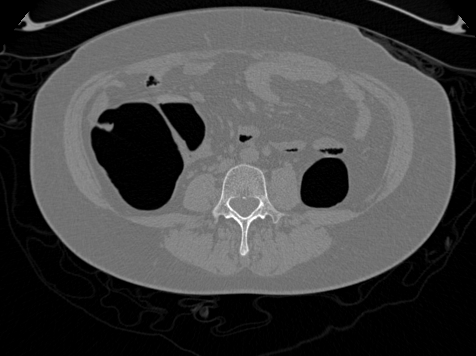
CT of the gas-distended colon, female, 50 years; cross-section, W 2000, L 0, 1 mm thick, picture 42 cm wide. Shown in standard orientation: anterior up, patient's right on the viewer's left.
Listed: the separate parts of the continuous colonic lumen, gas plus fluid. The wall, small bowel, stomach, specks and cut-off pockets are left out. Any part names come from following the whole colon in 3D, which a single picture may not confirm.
Boxes give (left top right bottom), outlines (x y x y ...) and points (x y), in pixels.
Patient prone (lying on the front): fluid settles along the anterior wall.
The slice lies about 1 cm above the iliac crests. 2 separate pieces of colon lumen.
1. Cecum near the ascending colon, on the patient's right: (91 96 204 209); 6.4 cm wide; about 5% fluid, untagged (20 HU), fluid at (121 96 184 110).
2. Descending colon near the sigmoid colon, on the patient's left: (301 158 347 206); 3.9 cm wide; gas only.